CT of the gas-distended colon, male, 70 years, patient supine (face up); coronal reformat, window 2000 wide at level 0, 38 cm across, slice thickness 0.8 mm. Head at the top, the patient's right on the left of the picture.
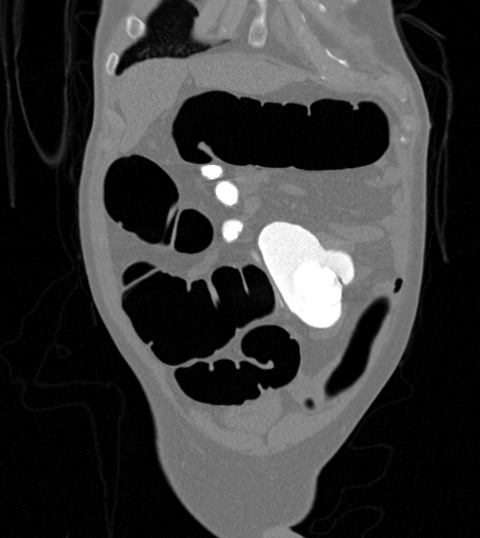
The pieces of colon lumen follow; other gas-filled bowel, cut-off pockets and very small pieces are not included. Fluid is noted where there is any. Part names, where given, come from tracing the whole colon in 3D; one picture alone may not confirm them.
Boxes give (left top right bottom), outlines (x y x y ...) and points (x y), in pixels.
Colon lumen: 11 pieces.
1. Colonic loop, on the patient's right: (104 155 177 243); 5.2 cm wide.
2. Colonic loop, on the patient's right: outline (139 262 147 263 153 267 147 272 125 284 123 276 127 268); 1.1 cm wide.
3. Colonic loop, on the patient's right: outline (248 265 265 275 273 294 271 311 236 326 233 335 205 357 177 364 163 362 151 347 154 342 145 342 140 337 124 310 125 292 157 272 184 280 187 292 193 282 204 281 217 308 220 298 212 282 213 273 223 266 236 268 248 296 243 273); 5.3 cm wide; gas, with bright residue at its wall.
4. Colonic loop, across the midline: (173 91 388 169); 5.1 cm wide.
5. Colonic loop, on the patient's right: (175 209 212 252); 2.7 cm wide.
6. Colonic loop, across the midline: outline (262 326 283 329 298 345 298 366 288 382 265 388 257 382 258 396 240 404 212 404 185 393 175 372 198 362 206 363 210 372 219 360 231 361 237 370 241 362 262 370 272 369 271 359 262 363 242 349 245 335); 3.0 cm wide.
7. Colonic loop, near the midline: (201 166 221 177); 0.9 cm wide; fluid-filled, almost no gas, tagged (2250 HU).
8. Colonic loop, near the midline: (216 182 237 204); 1.5 cm wide; filled with fluid, tagged (2820 HU).
9. Colonic loop, near the midline: (223 220 242 242); 1.4 cm wide; fluid-filled, almost no gas, tagged bright, near 1890 HU.
10. Colonic loop, on the patient's left: outline (274 225 302 227 324 248 342 251 352 261 353 277 340 287 338 319 324 331 294 312 269 252 269 263 265 261 260 238 267 237); 4.6 cm wide; fluid-filled, almost no gas, contrast-tagged, about 1220 HU.
11. Colonic loop, on the patient's left: outline (382 299 386 303 386 310 369 344 363 370 350 384 334 394 328 394 327 383 341 364 360 320 372 304); 1.8 cm wide.